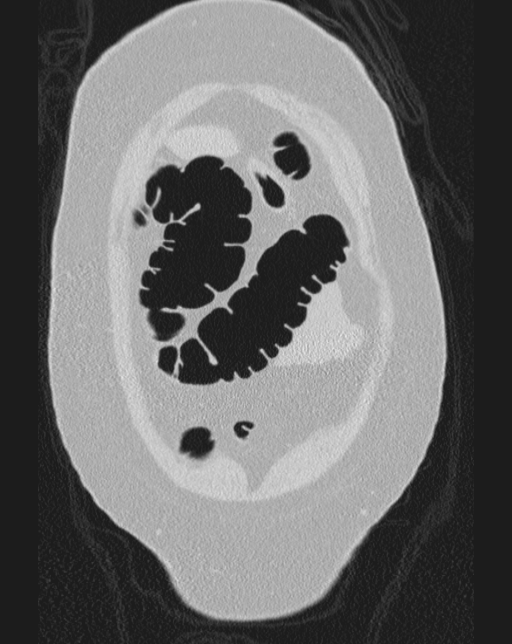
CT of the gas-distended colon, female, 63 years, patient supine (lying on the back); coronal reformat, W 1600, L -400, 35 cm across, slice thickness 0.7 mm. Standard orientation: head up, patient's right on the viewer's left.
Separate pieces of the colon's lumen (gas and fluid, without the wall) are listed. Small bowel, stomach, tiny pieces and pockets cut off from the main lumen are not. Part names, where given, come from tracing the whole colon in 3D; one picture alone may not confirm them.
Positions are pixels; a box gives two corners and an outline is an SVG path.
5 separate pieces of colon lumen.
1. Loop of colon, on the patient's right: outline M201 157L220 159L219 169H230L250 193V209L236 215L249 221L248 238L222 244L241 247L244 259L237 278L221 291L203 283L213 294L210 301L161 307L183 322L159 340L151 309L141 302V290L150 289L142 278L161 269L150 265L154 252L174 250L164 244L175 241L164 237L166 227L185 226L201 204L177 219L170 211L168 220L160 221L153 210L161 187L149 204L147 183L166 166L182 173Z; 3.6 cm wide; gas-filled, no fluid.
2. Loop of colon, on the patient's right: x1=159 y1=347 x2=176 y2=373; 1.1 cm wide; gas-filled, no fluid.
3. Loop of colon, across the midline: outline M315 215L339 222L347 242L341 248L344 260L328 266L335 273L332 280L310 275L318 291L299 287L310 299L296 302L305 308L299 325L283 323L290 340L283 346L275 342L271 357L259 348L266 363L258 370L248 365L246 377L234 370L230 380L181 381V347L192 338L210 364L219 362L199 336L203 318L217 308L231 315V297L259 274L267 249L287 232L306 234L304 224Z; 3.7 cm wide; gas only.
4. Loop of colon, on the patient's right: x1=181 y1=427 x2=212 y2=456; 1.6 cm wide; gas-filled, no fluid.
5. Loop of colon, on the patient's left: x1=275 y1=133 x2=309 y2=178; 1.6 cm wide; gas only.